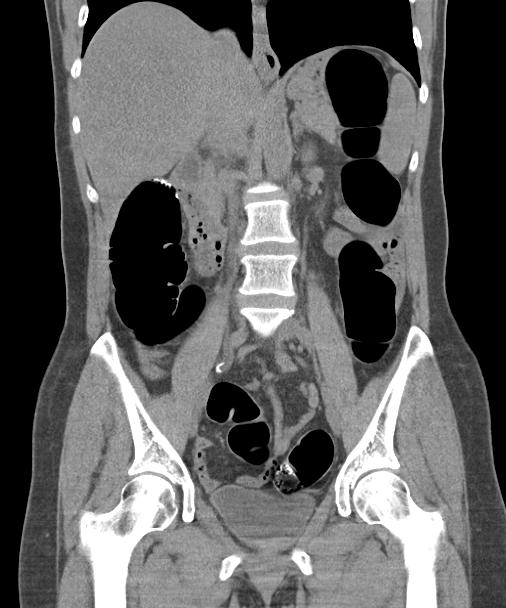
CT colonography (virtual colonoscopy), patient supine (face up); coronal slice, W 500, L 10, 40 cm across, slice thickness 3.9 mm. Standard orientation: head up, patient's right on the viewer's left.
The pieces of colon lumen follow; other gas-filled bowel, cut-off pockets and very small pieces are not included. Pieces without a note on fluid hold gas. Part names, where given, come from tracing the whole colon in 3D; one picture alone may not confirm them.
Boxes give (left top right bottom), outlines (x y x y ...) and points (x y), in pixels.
The open lumen of the colon shows in 10 places.
1. Ascending colon, on the patient's right: outline (152 179 172 184 168 189 173 191 178 209 178 241 164 242 160 248 178 246 186 266 179 283 169 279 165 283 167 288 177 290 169 298 175 301 169 317 176 315 180 298 188 289 200 292 202 304 181 329 163 340 145 341 119 311 119 289 111 267 115 260 110 251 115 248 111 240 125 202 132 199 140 185 155 185); 4.4 cm wide; under 5% fluid, tagged bright, near 370 HU, fluid at (151 179 172 188).
2. Sigmoid colon, near the midline: (208 383 258 420); 1.9 cm wide.
3. Sigmoid colon, near the midline: (229 424 268 453); 1.8 cm wide.
4. Sigmoid colon, near the midline: (247 450 265 462); 0.8 cm wide.
5. Sigmoid colon, on the patient's left: outline (315 431 320 431 329 438 332 446 331 460 317 478 306 483 296 466 289 459 292 452 301 446 303 439); 2.6 cm wide.
6. Descending colon running into the splenic flexure, on the patient's left: (327 50 386 126); 4.4 cm wide.
7. Descending colon near the sigmoid colon, on the patient's left: (340 243 394 340); 3.9 cm wide.
8. Descending colon, on the patient's left: (343 160 399 223); 3.9 cm wide.
9. Descending colon, on the patient's left: (344 128 377 156); 2.1 cm wide.
10. Junction of the sigmoid and descending colon, on the patient's left: (354 344 384 359); 1.1 cm wide.